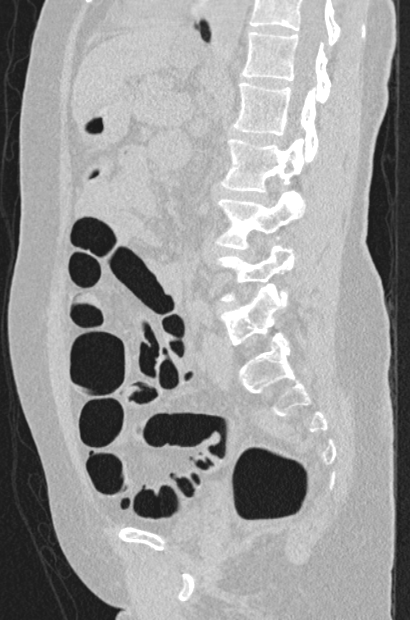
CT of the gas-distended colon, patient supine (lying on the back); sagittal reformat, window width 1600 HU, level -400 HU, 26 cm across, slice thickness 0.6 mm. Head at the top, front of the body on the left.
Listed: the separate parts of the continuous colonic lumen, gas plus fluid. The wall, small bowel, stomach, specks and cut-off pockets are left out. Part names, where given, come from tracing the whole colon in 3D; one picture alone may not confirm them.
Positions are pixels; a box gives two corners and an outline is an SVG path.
The plane lies 2 cm left of the midline. The open lumen of the colon shows in 7 places.
1. Transverse colon: x1=70 y1=332 x2=123 y2=394; 3.3 cm wide; no fluid.
2. Sigmoid colon: x1=79 y1=398 x2=122 y2=446; 2.6 cm wide; gas only.
3. Sigmoid colon: x1=86 y1=451 x2=122 y2=493; 1.9 cm wide; filled with gas.
4. Sigmoid colon: x1=134 y1=485 x2=176 y2=518; 1.5 cm wide; no fluid.
5. Sigmoid colon: x1=144 y1=414 x2=224 y2=456; 2.0 cm wide; filled with gas.
6. Sigmoid colon: x1=176 y1=478 x2=193 y2=496; 0.7 cm wide; filled with gas.
7. Rectum: x1=233 y1=448 x2=305 y2=518; 4.0 cm wide; gas-filled, no fluid.